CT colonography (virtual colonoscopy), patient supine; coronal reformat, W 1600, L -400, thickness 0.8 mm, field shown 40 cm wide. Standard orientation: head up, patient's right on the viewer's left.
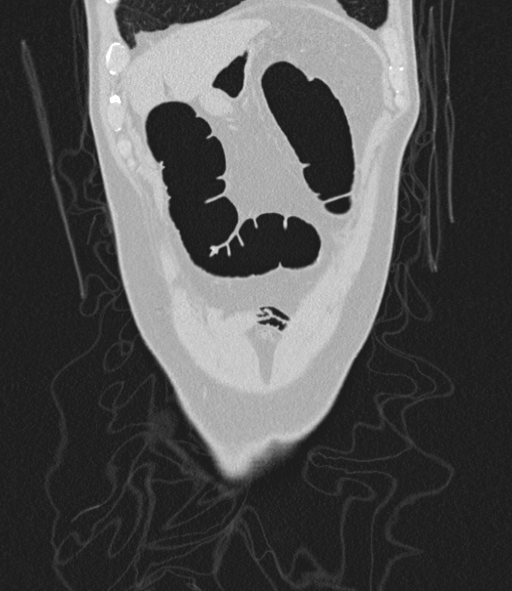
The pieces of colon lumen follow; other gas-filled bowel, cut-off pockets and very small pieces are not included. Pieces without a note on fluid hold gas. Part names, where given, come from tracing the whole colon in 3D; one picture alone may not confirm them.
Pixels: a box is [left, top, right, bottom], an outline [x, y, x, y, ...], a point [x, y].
3 separate pieces of colon lumen.
Transverse colon running into the right colic (hepatic) flexure, across the midline, at outline [167, 102, 187, 104, 207, 123, 205, 138, 214, 136, 223, 152, 224, 170, 215, 177, 223, 180, 223, 190, 203, 202, 226, 198, 237, 220, 226, 240, 209, 246, 208, 256, 225, 247, 229, 257, 235, 236, 244, 246, 239, 230, 246, 220, 257, 228, 260, 215, 274, 213, 283, 217, 284, 229, 290, 217, 314, 228, 319, 248, 312, 262, 291, 267, 279, 261, 247, 276, 216, 275, 194, 262, 170, 214, 164, 162, 148, 143, 148, 116]: 4.3 cm wide. Transverse colon, on the patient's left, at outline [281, 61, 299, 70, 308, 82, 320, 80, 337, 99, 350, 135, 353, 169, 349, 191, 323, 200, 306, 180, 304, 169, 310, 163, 300, 161, 272, 113, 262, 86, 268, 68]: 4.8 cm wide. Transverse colon, on the patient's left, at [325, 197, 349, 212]: 1.1 cm wide.